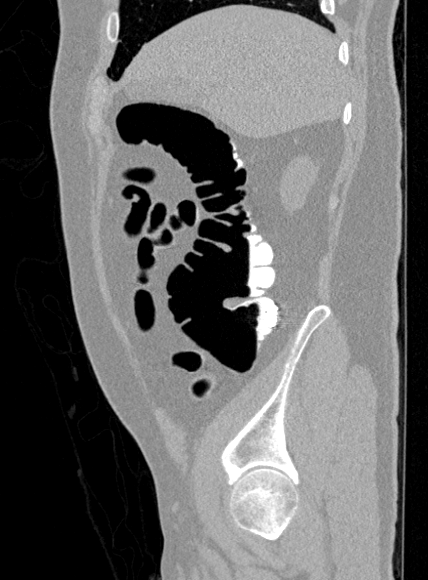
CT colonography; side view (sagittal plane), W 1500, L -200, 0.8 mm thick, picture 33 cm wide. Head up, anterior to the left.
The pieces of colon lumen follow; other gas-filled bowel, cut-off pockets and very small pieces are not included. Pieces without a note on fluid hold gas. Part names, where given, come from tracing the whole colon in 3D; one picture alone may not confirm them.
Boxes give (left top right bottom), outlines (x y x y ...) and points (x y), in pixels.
Patient supine (lying on the back): fluid settles along the back wall.
The plane lies 11 cm right of the midline. 2 separate pieces of colon lumen.
Hepatic flexure running into the ascending colon at outline (136 103 155 103 198 114 226 134 242 162 233 171 245 171 243 183 234 188 244 193 242 198 222 210 209 211 202 202 223 194 199 197 196 189 213 183 213 179 193 181 193 173 161 142 156 145 146 138 137 143 125 141 117 117 123 108): 3.9 cm wide, under 5% fluid, contrast-tagged, about 460 HU, fluid at (231 144 242 167). Cecum near the ascending colon at outline (241 211 247 218 241 223 255 227 241 236 260 236 270 247 272 258 267 266 272 268 274 279 262 294 227 296 221 306 234 312 257 302 273 302 277 308 275 324 263 336 251 365 244 371 222 363 183 330 192 319 175 320 169 307 172 295 167 289 169 277 178 265 194 271 185 257 190 252 203 255 194 248 196 240 213 244 226 253 232 250 225 242 200 236 201 222 211 219 231 226 231 221 215 216 237 216): 4.0 cm wide, 20% of it is fluid, contrast-tagged, about 800 HU, up to 25 mm deep, fluid at (249 225 255 232), (243 236 274 296) and (254 302 277 349).